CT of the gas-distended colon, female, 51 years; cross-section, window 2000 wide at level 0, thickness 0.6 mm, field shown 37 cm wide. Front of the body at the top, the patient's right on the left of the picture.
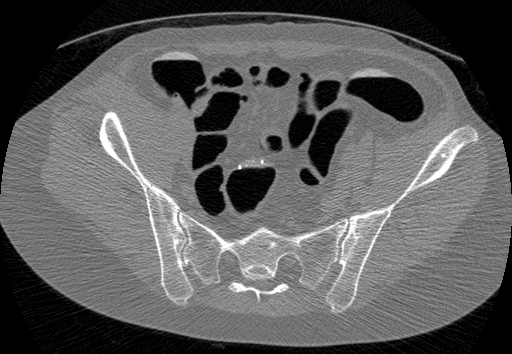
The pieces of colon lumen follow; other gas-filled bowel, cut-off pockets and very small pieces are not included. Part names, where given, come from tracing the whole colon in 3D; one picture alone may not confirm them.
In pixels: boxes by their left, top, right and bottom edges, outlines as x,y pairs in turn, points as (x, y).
Patient prone (lying on the front): fluid settles along the front wall.
Height: about 5 cm below the iliac crests. The open lumen of the colon shows in 3 places.
Cecum, on the patient's right, at outline (173,52,194,56,204,76,204,81,197,85,193,92,195,94,205,89,194,97,189,106,179,92,168,93,170,91,161,85,153,74,152,66,155,59): 2.9 cm wide, 15% of it is fluid, contrast-tagged, about 370 HU, up to 7 mm deep, fluid at (l=155, t=52, r=197, b=61). Sigmoid colon, near the midline, at (l=226, t=160, r=274, b=211): 2.8 cm wide, fluid fills about 15%, contrast-tagged, about 210 HU, up to 8 mm deep, fluid at (l=236, t=160, r=272, b=170). Sigmoid colon, on the patient's left, at outline (366,70,390,74,392,78,407,83,414,89,422,105,417,117,407,121,399,120,361,96,350,93,347,88,352,76): 2.6 cm wide, 10% of it is fluid, contrast-tagged, about 380 HU, up to 7 mm deep, fluid at (l=352, t=70, r=391, b=79).